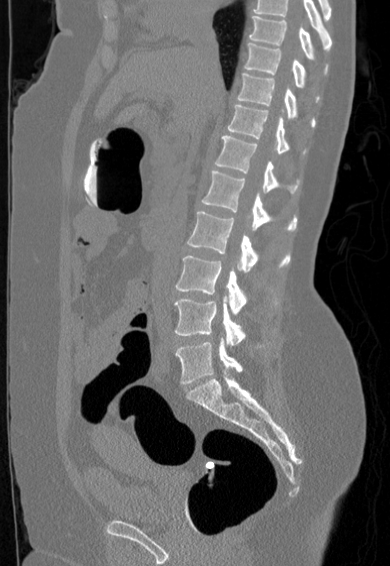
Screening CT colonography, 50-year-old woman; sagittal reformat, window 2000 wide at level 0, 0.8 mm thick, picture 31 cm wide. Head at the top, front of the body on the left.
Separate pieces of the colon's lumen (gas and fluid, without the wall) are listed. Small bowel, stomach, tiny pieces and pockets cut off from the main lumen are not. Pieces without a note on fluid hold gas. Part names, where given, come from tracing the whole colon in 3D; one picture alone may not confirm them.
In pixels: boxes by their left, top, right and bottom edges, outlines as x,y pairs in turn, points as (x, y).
The fluid lies against the front wall of the bowel, so the patient is prone (lying on the front).
The plane lies in the midline. The open lumen of the colon shows in 3 places.
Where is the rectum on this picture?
Outline (215,430,256,444,270,462,276,484,257,511,236,525,207,534,188,522,184,501,207,474,206,485,213,487,216,465,231,464,230,460,210,457,203,451,205,438), 4.2 cm wide, a little fluid, tagged bright, near 430 HU, up to 8 mm deep, fluid at (l=184, t=501, r=193, b=524).
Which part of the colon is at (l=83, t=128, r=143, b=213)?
Transverse colon, 4.3 cm wide, fluid fills about 20%, tagged (690 HU), up to 14 mm deep, fluid at (l=83, t=143, r=100, b=208).
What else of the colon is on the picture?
Sigmoid colon near the rectum, outline (138,385,149,387,159,394,173,417,193,435,193,450,184,462,164,464,155,461,139,440,135,429,136,416,131,414,121,418,123,394), 3.6 cm wide.